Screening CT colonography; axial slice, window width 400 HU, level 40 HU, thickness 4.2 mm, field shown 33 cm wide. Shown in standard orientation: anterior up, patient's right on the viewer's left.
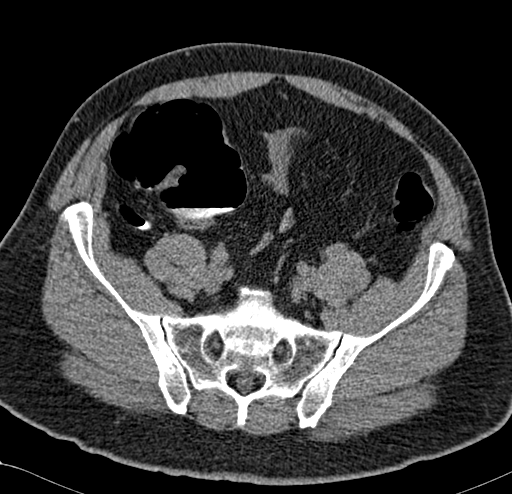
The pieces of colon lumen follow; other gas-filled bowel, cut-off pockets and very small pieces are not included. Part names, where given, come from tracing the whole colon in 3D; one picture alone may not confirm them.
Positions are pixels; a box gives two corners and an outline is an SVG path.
Position: supine (face up), as the fluid layers on the posterior side.
Height: about 5 cm below the top of the iliac crests. The open lumen of the colon shows in 3 places.
1. Upper cecum or lowest ascending colon, on the patient's right: outline M118 141L123 143L125 147V153L128 158L126 162L130 167L131 176L122 173L118 169L119 167L114 160L113 150L115 144Z; 0.9 cm wide; filled with gas.
2. Cecum near the ascending colon, on the patient's right: x1=134 y1=100 x2=244 y2=220; 3.5 cm wide; 10% of it is fluid, about 180 HU, up to 10 mm deep, fluid at x1=169 y1=206 x2=236 y2=220.
3. Junction of the sigmoid and descending colon, on the patient's left: outline M409 174L418 178L420 188L431 200V206L428 210H423L417 215L405 216L398 219L395 211L403 207V202L398 195L400 183L402 179Z; 1.6 cm wide; gas-filled, no fluid.